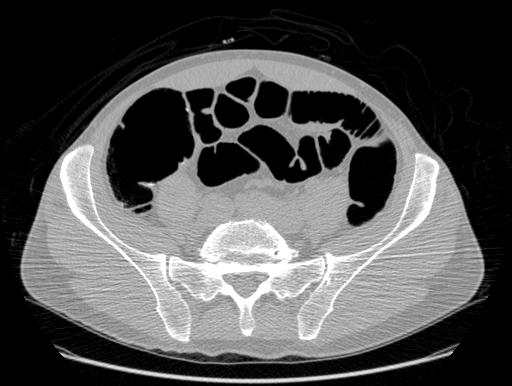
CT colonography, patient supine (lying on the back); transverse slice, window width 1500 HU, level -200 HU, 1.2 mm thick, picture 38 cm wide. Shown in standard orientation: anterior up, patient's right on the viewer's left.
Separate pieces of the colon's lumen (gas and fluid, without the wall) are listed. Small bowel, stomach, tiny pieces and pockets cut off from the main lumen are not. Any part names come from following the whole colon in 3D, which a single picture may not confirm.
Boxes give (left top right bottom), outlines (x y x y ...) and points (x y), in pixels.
The slice lies about 4 cm below the top of the iliac crests. Colon lumen: 2 pieces.
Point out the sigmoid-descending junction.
On the patient's left, (347 142 395 224), 3.2 cm wide, no fluid.
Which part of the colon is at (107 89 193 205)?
Cecum, 4.8 cm wide, no fluid.
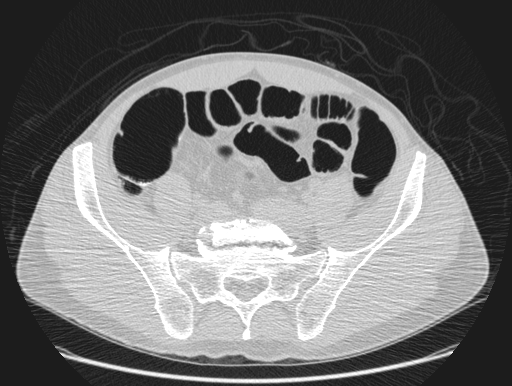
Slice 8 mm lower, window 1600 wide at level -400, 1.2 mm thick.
3 separate pieces of colon lumen.
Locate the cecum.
On the patient's right, (113 88 184 181), 4.0 cm wide, gas only; on the patient's right, (125 181 140 193), 0.6 cm wide, no fluid.
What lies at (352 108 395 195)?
Sigmoid colon near the descending colon, 2.9 cm wide, gas only.
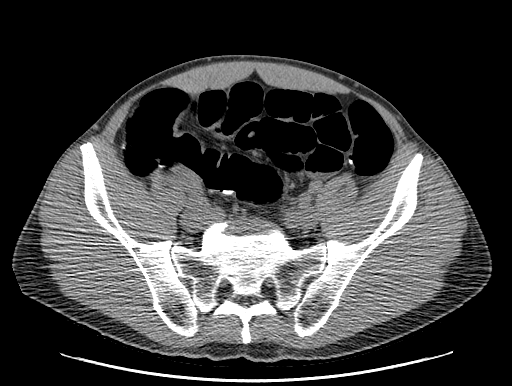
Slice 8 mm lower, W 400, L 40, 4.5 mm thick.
3 separate pieces of colon lumen.
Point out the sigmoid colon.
On the patient's right, outline (160 90 178 91 185 98 169 116 171 139 188 135 196 141 202 157 206 152 216 153 215 171 225 156 226 162 237 156 257 167 267 168 278 180 278 191 271 196 240 197 233 188 209 184 180 160 163 163 164 158 154 147 158 136 151 132 148 121 148 116 163 113 143 101 150 93), 2.4 cm wide, gas only; on the patient's left, (350 101 391 173), 2.5 cm wide, filled with gas.
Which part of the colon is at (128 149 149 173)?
Cecum, 1.2 cm wide, filled with gas.